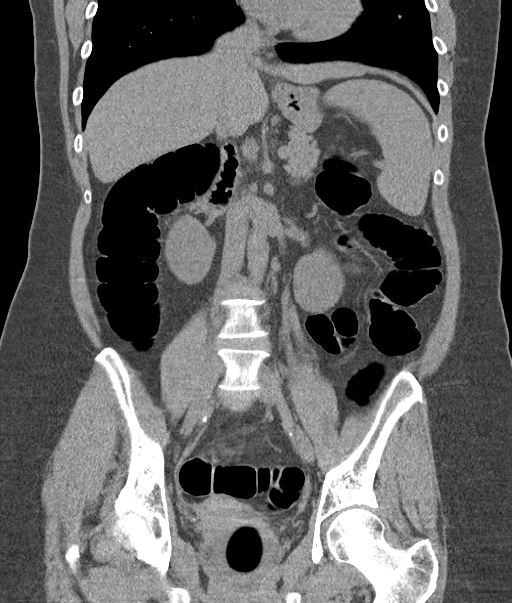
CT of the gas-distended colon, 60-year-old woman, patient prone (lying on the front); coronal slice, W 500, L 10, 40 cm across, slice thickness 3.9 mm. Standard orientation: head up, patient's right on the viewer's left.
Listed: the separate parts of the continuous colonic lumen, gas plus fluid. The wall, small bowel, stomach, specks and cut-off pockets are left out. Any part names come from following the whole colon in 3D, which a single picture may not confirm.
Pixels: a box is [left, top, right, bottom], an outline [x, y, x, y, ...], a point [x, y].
12 separate pieces of colon lumen.
1. Right colic (hepatic) flexure running into the ascending colon, on the patient's right: outline [194, 144, 207, 155, 215, 149, 217, 166, 191, 198, 177, 197, 163, 212, 145, 206, 156, 219, 158, 234, 148, 239, 158, 251, 154, 259, 140, 260, 156, 266, 155, 277, 142, 284, 155, 288, 149, 307, 157, 320, 150, 336, 131, 339, 112, 326, 99, 293, 109, 284, 97, 269, 98, 260, 109, 257, 99, 248, 105, 203, 127, 174, 153, 167, 165, 155, 177, 157, 177, 150]; 3.7 cm wide; filled with gas.
2. Sigmoid colon, on the patient's right: [180, 459, 209, 493]; 2.3 cm wide; gas-filled, no fluid.
3. Sigmoid colon, near the midline: [214, 467, 254, 497]; 2.1 cm wide; gas-filled, no fluid.
4. Rectum, near the midline: [229, 532, 259, 568]; 2.2 cm wide; filled with gas.
5. Sigmoid colon, near the midline: [259, 470, 268, 488]; 0.7 cm wide; no fluid.
6. Sigmoid colon, near the midline: outline [291, 469, 298, 469, 302, 473, 302, 483, 295, 487, 293, 494, 295, 498, 288, 505, 278, 505, 271, 499, 271, 493, 272, 491, 274, 491, 282, 498, 286, 497, 284, 488, 280, 482, 283, 477, 283, 472]; 1.4 cm wide; filled with gas.
7. Descending colon, on the patient's left: [316, 171, 370, 210]; 2.8 cm wide; gas-filled, no fluid.
8. Descending colon, on the patient's left: [327, 162, 348, 168]; 0.5 cm wide; filled with gas.
9. Junction of the sigmoid and descending colon, on the patient's left: [353, 373, 374, 392]; 1.3 cm wide; gas-filled, no fluid.
10. Descending colon, on the patient's left: outline [378, 216, 423, 231, 431, 239, 432, 242, 428, 247, 436, 250, 438, 263, 416, 267, 398, 266, 396, 264, 405, 257, 402, 255, 393, 259, 386, 247, 381, 247, 381, 244, 374, 245, 365, 232, 368, 224, 363, 225, 364, 220, 369, 217, 372, 220]; 2.3 cm wide; filled with gas.
11. Descending colon, on the patient's left: [370, 305, 418, 354]; 3.1 cm wide; filled with gas.
12. Descending colon, on the patient's left: [382, 270, 439, 304]; 2.4 cm wide; no fluid.